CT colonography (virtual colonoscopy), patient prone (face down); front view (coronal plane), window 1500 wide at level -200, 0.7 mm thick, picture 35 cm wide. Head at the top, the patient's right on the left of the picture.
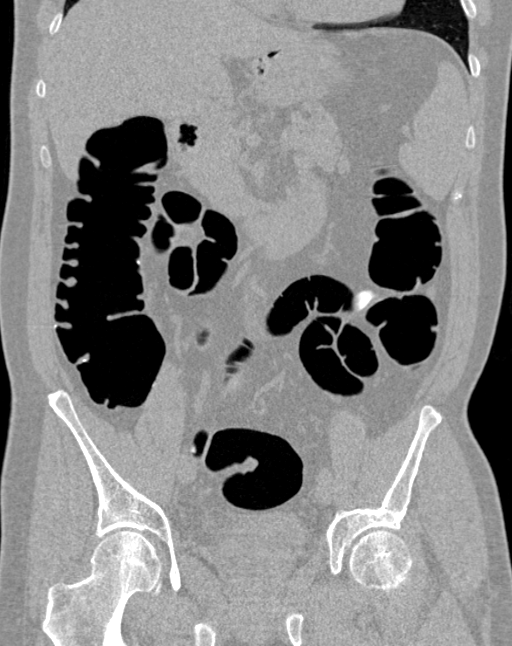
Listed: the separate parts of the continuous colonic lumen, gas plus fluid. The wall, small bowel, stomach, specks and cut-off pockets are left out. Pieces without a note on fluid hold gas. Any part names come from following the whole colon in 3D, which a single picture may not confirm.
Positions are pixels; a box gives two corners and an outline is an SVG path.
6 separate pieces of colon lumen.
Stretch from the right colic (hepatic) flexure to the cecum, on the patient's right, at outline M143 116L158 119L166 144L163 165L157 168L159 158L130 172L155 176L134 184L153 187V201L144 204L150 214L137 220L145 231L130 236L138 247L134 261L142 288L135 297L143 307L105 318L148 317L164 354L140 404L109 407L107 397L102 403L91 397L78 369L90 353L71 362L63 348L57 328L73 325L56 320V304L69 308L57 289L60 282L68 288L78 282L60 273L63 264L79 265L76 258L63 259L65 248L80 246L65 241L68 228L84 225L68 219L69 202L93 199L79 191L81 160L96 169L101 164L87 142L99 130Z: 4.9 cm wide. Sigmoid colon, on the patient's right, at x1=194 y1=432 x2=206 y2=454: 0.7 cm wide. Sigmoid colon near the rectum, across the midline, at x1=206 y1=428 x2=302 y2=509: 3.1 cm wide. Descending colon, on the patient's left, at x1=366 y1=295 x2=436 y2=364: 3.3 cm wide. Descending colon, on the patient's left, at x1=369 y1=212 x2=440 y2=290: 3.9 cm wide. Descending colon, on the patient's left, at x1=372 y1=178 x2=419 y2=214: 1.4 cm wide.